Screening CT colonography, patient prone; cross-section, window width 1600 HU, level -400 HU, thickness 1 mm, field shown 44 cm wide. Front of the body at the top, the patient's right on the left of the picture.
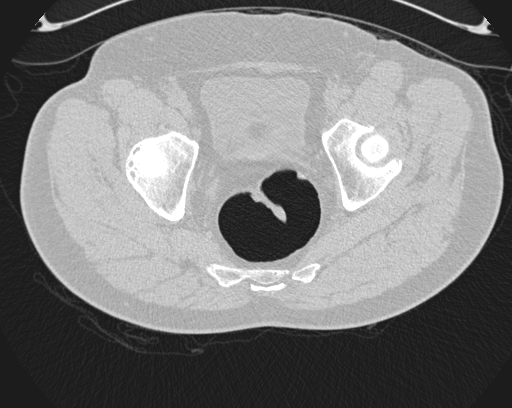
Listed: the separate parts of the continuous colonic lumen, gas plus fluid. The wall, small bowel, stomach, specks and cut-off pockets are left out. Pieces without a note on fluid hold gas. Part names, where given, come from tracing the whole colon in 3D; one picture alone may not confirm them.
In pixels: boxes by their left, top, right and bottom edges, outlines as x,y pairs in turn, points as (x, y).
Level: about 12 cm below the iliac crests. The open lumen of the colon shows in one place.
1. Colon: (l=219, t=171, r=319, b=261); 4.6 cm wide.